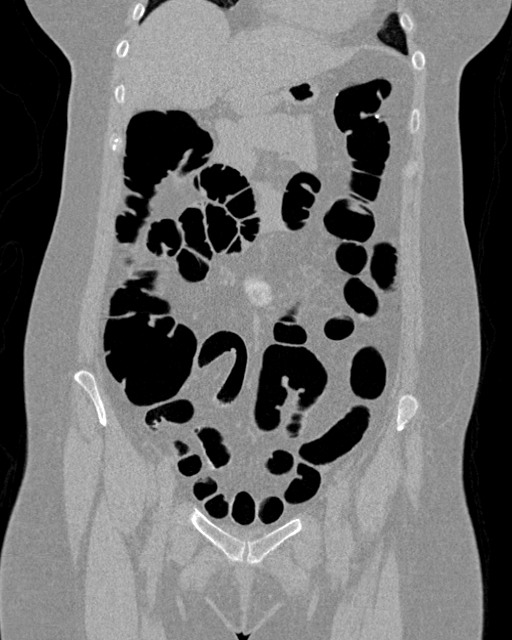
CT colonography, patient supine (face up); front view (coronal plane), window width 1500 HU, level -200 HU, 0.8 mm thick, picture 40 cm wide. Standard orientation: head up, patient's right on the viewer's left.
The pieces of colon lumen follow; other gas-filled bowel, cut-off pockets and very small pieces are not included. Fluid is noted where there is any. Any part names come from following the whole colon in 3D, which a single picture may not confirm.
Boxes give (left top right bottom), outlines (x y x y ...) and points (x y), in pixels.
Colon lumen: 8 pieces.
Ascending colon near the cecum, on the patient's right, at outline (147 272 154 273 151 288 139 290 166 302 168 310 149 312 146 324 154 328 157 319 169 316 174 323 165 335 171 338 178 325 182 325 193 334 196 344 189 373 175 394 138 405 125 391 127 379 118 381 107 365 106 356 111 350 105 350 104 334 109 318 136 314 129 309 110 314 111 299 118 289 128 286 128 281 147 278): 4.9 cm wide. Right colic (hepatic) flexure running into the ascending colon, on the patient's right, at outline (151 111 187 114 208 133 211 150 201 156 207 158 205 162 184 171 193 152 189 147 176 167 166 170 166 175 153 184 147 214 133 241 121 242 117 237 117 217 126 213 136 216 127 198 144 198 125 183 125 179 131 179 124 169 127 129 134 116): 4.6 cm wide. Sigmoid colon, near the midline, at outline (275 344 308 350 323 368 326 380 321 392 306 407 300 405 299 395 305 388 290 386 289 377 282 375 280 385 286 395 281 405 277 403 274 406 279 412 279 420 273 428 264 429 256 419 256 402 264 353): 2.6 cm wide. Sigmoid colon, on the patient's left, at outline (354 408 365 408 368 413 367 425 360 438 349 450 331 461 318 464 302 457 299 452 303 444 322 437): 2.1 cm wide. Transverse colon, on the patient's left, at outline (342 200 346 202 345 207 348 210 361 215 372 216 373 227 370 235 364 241 341 238 328 230 324 222 324 217 336 202): 2.3 cm wide. Splenic flexure running into the transverse colon, on the patient's left, at outline (375 80 387 81 389 92 383 97 378 88 375 92 380 101 378 108 367 113 362 110 358 115 361 120 372 116 378 123 383 122 388 133 388 154 380 174 371 175 379 182 376 195 370 200 351 186 353 172 372 174 354 166 353 162 357 160 349 154 347 146 347 136 353 130 341 130 334 109 341 91): 3.0 cm wide. Sigmoid colon near the descending colon, on the patient's left, at (351 347 385 398): 2.7 cm wide. Descending colon, on the patient's left, at (371 244 396 288): 1.8 cm wide.